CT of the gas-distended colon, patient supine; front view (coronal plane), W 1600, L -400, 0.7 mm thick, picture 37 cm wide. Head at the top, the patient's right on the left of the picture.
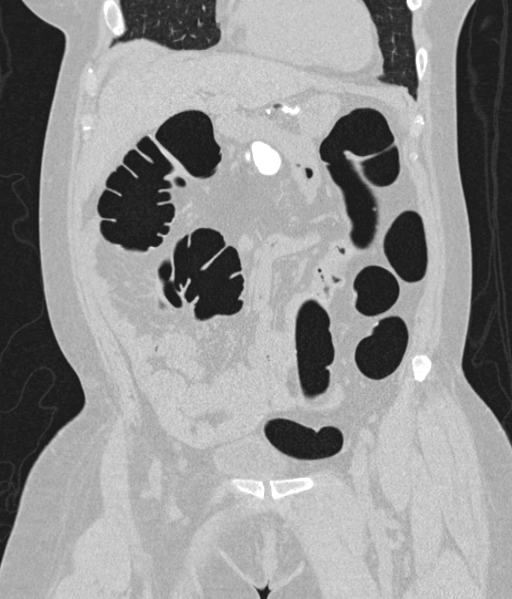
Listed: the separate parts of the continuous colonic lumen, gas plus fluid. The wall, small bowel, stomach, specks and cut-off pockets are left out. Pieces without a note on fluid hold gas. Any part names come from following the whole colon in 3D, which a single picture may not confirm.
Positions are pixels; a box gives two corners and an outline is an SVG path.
10 separate pieces of colon lumen.
| Part | Side | Place | Width | Content |
| --- | --- | --- | --- | --- |
| transverse colon running into the right colic (hepatic) flexure | on the patient's right | x1=98 y1=137 x2=173 y2=249 | 3.3 cm | a trace of fluid |
| right colic (hepatic) flexure | on the patient's right | x1=156 y1=111 x2=220 y2=176 | 3.4 cm | gas |
| cecum near the ascending colon | on the patient's right | outline M200 228L217 231L224 245L199 269L205 270L226 248L232 247L240 269L228 278L240 275L243 280L237 297L242 302L237 311L218 312L202 319L195 312L200 297L196 295L190 301L185 297L191 278L187 277L183 286L179 282V290H174L180 300V306L176 307L165 295V281L159 272L166 262L171 269L168 281L174 282V254L178 242L187 236L188 248L192 234Z | 2.7 cm | gas |
| transverse colon | near the midline | x1=251 y1=143 x2=280 y2=173 | 1.7 cm | filled with fluid, contrast-tagged, about 1060 HU |
| sigmoid colon | on the patient's left | x1=265 y1=419 x2=342 y2=458 | 2.3 cm | gas |
| sigmoid colon | on the patient's left | x1=296 y1=301 x2=333 y2=394 | 2.6 cm | gas |
| stretch from the descending colon to the transverse colon | on the patient's left | outline M358 109H370L383 116L393 140L382 151L395 147L398 162L393 181L379 185L365 174L363 162L381 151L365 155L347 148L342 151L374 200L371 208L375 213L374 230L363 247L354 243L351 236L354 224L343 189L334 181L330 164L320 153L322 142L340 118Z | 3.3 cm | gas |
| sigmoid colon | on the patient's left | x1=354 y1=266 x2=398 y2=315 | 2.9 cm | gas |
| sigmoid-descending junction | on the patient's left | x1=355 y1=317 x2=407 y2=379 | 3.0 cm | gas |
| descending colon | on the patient's left | x1=384 y1=211 x2=426 y2=281 | 2.9 cm | gas |